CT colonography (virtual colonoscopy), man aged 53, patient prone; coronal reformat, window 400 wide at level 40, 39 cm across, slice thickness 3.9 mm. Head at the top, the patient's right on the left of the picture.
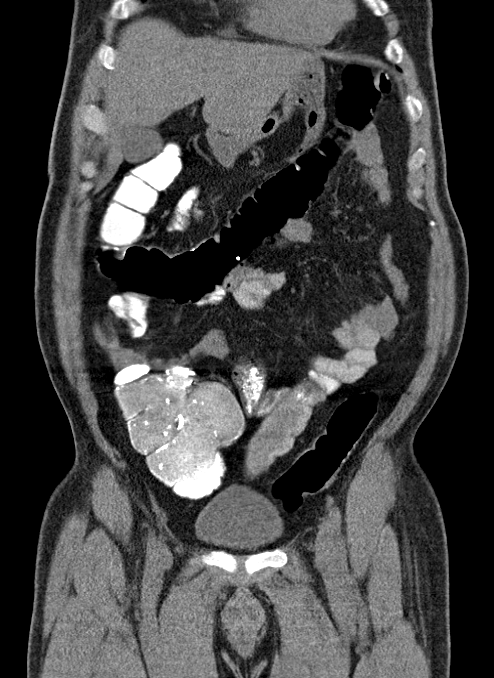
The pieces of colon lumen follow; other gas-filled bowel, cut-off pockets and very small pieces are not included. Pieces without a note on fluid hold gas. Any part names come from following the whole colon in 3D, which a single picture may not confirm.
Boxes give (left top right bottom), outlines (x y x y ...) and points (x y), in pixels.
5 separate pieces of colon lumen.
1. Transverse colon, across the midline: outline (168 147 177 150 179 170 159 190 139 236 115 262 130 248 173 259 211 240 220 247 224 229 231 231 229 226 244 218 244 204 250 199 259 207 257 193 283 170 300 173 299 160 316 153 325 160 325 171 300 213 255 237 195 299 179 301 108 275 100 256 101 224 120 183); 3.4 cm wide; 30% of it is fluid, tagged bright, near 380 HU, fluid at (100 147 180 261).
2. Cecum, on the patient's right: (115 365 244 497); 7.2 cm wide; fluid-filled, almost no gas, about 150 HU.
3. Sigmoid colon, on the patient's left: outline (303 385 318 387 318 403 306 409 307 418 298 430 291 433 287 449 275 454 266 468 253 471 248 457 252 447 251 439 272 411 283 403 286 393); 2.6 cm wide; fluid-filled, almost no gas, near 110 HU.
4. Sigmoid colon, on the patient's left: outline (367 397 372 402 372 411 346 451 333 464 325 479 322 478 316 487 300 489 296 504 289 505 286 497 277 493 277 484 307 455 317 451 319 442 330 434 331 423 342 407 353 399); 2.2 cm wide; almost all gas.
5. Transverse colon near the splenic flexure, on the patient's left: outline (352 69 359 70 367 75 372 88 377 91 377 94 369 102 366 119 358 125 343 120 339 108 341 95 348 90 346 80 349 71); 2.3 cm wide.